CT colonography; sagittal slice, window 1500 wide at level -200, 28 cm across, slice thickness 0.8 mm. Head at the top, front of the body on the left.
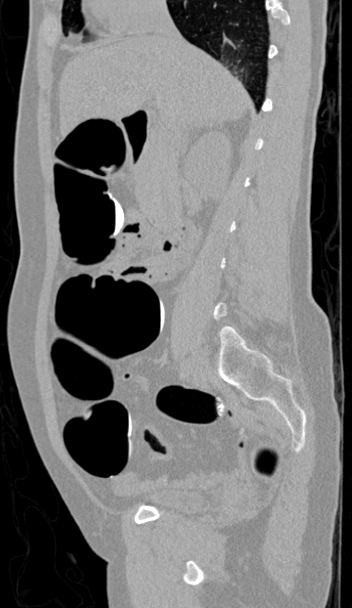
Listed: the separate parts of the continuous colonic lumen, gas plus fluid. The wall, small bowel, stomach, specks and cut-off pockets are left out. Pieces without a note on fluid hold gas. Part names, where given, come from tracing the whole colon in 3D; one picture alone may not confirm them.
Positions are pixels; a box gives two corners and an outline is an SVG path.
Patient supine (lying on the back): fluid settles along the back wall.
The plane lies 3 cm right of the midline. 7 separate pieces of colon lumen.
Cecum at x1=51 y1=339 x2=112 y2=399: 3.4 cm wide. Transverse colon near the hepatic flexure at x1=54 y1=164 x2=123 y2=264: 4.3 cm wide, about 5% fluid, tagged bright, near 1100 HU, fluid at x1=108 y1=193 x2=123 y2=233. Hepatic flexure at x1=55 y1=119 x2=124 y2=175: 3.7 cm wide. Ascending colon near the cecum at x1=55 y1=274 x2=164 y2=357: 5.7 cm wide, a little fluid, contrast-tagged, about 920 HU, up to 4 mm deep, fluid at x1=160 y1=307 x2=164 y2=320. Transverse colon at x1=64 y1=400 x2=132 y2=477: 4.4 cm wide, under 5% fluid, contrast-tagged, about 460 HU, up to 5 mm deep, fluid at x1=127 y1=417 x2=132 y2=448. Sigmoid colon at x1=157 y1=386 x2=224 y2=423: 2.5 cm wide, about 5% fluid, contrast-tagged, about 290 HU, up to 8 mm deep, fluid at x1=215 y1=402 x2=224 y2=418. Sigmoid colon at x1=257 y1=450 x2=275 y2=473: 1.4 cm wide.